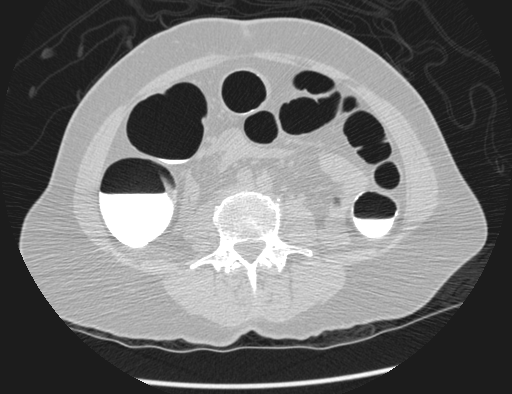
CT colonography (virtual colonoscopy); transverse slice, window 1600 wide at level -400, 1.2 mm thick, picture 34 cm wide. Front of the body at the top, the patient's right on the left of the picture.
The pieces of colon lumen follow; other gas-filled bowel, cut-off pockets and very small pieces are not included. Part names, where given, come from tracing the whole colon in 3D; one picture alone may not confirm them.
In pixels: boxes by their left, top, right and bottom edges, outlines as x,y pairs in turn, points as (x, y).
The fluid lies against the posterior wall of the bowel, so the patient is supine (lying on the back).
Level: about 4 cm above the top of the iliac crests. The open lumen of the colon shows in 4 places.
| Part | Side | Place | Width | Content |
| --- | --- | --- | --- | --- |
| ascending colon | on the patient's right | (l=100, t=158, r=171, b=247) | 4.5 cm | about 65% fluid, contrast-tagged, about 1060 HU, up to 38 mm deep, fluid at (l=100, t=191, r=167, b=247) |
| transverse colon | on the patient's right | (l=127, t=83, r=206, b=163) | 4.3 cm | under 5% fluid, contrast-tagged, about 920 HU, up to 4 mm deep, fluid at (l=162, t=158, r=185, b=163) |
| transverse colon | near the midline | (l=222, t=71, r=265, b=112) | 2.7 cm | no fluid |
| descending colon | on the patient's left | (l=354, t=192, r=395, b=237) | 2.7 cm | fluid fills about 45%, tagged (1170 HU), up to 15 mm deep, fluid at (l=354, t=215, r=394, b=237) |